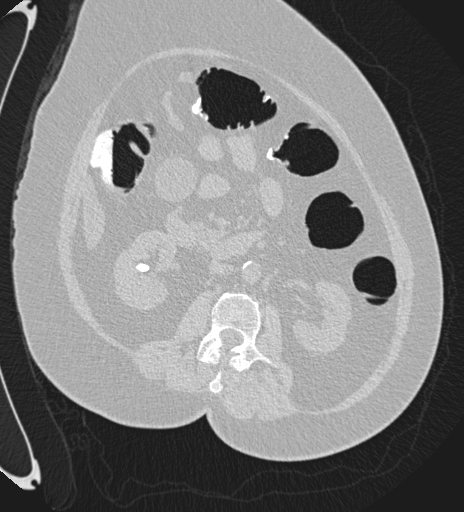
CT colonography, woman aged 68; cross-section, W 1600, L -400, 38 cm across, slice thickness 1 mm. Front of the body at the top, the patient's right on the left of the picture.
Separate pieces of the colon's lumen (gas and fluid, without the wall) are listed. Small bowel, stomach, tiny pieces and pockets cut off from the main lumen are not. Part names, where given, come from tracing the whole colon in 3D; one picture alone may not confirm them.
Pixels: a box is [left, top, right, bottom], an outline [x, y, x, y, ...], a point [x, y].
Position: in right lateral decubitus, as the fluid layers on the right side.
Level: about 6 cm above the top of the iliac crests. The open lumen of the colon shows in 6 places.
Right colic (hepatic) flexure running into the cecum-ascending junction, on the patient's right, at outline [129, 124, 132, 124, 147, 141, 148, 149, 144, 153, 133, 140, 127, 142, 131, 151, 142, 159, 142, 165, 138, 173, 136, 171, 134, 173, 131, 187, 116, 187, 105, 182, 101, 167, 93, 167, 90, 160, 96, 138, 100, 134, 110, 130, 112, 136, 114, 131, 117, 134, 122, 126]: 3.0 cm wide, 35% of it is fluid, contrast-tagged, about 500 HU, up to 20 mm deep, fluid at [90, 130, 114, 184]. Transverse colon, near the midline, at [192, 68, 275, 128]: 4.1 cm wide, fluid fills about 5%, tagged (560 HU), up to 9 mm deep, fluid at [192, 97, 202, 116]. Transverse colon, on the patient's left, at [274, 123, 337, 175]: 3.7 cm wide, gas-filled; some tagged residue lies along the wall. Transverse colon, on the patient's left, at [306, 192, 363, 248]: 3.9 cm wide, filled with gas. Descending colon, on the patient's left, at [353, 257, 395, 296]: 3.0 cm wide, no fluid. Descending colon, on the patient's left, at [367, 298, 386, 304]: 0.5 cm wide, gas only.